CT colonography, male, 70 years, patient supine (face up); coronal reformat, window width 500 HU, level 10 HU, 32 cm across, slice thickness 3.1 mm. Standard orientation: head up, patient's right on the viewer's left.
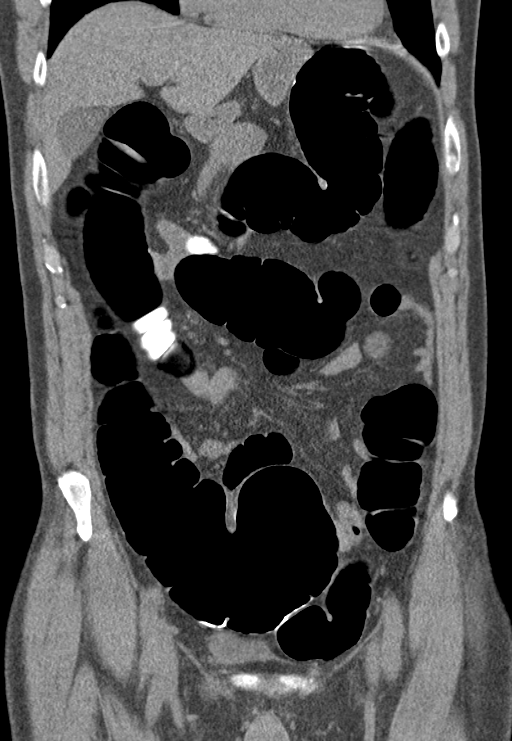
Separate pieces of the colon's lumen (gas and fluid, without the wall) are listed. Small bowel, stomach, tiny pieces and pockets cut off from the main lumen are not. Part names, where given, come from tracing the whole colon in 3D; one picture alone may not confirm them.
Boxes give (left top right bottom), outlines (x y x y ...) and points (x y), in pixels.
The open lumen of the colon shows in 14 places.
1. Colon, on the patient's right: (85 193 159 317); 3.6 cm wide; no fluid.
2. Colon, on the patient's right: (93 335 130 382); 2.2 cm wide; gas-filled, no fluid.
3. Colon, across the midline: outline (132 383 149 399 146 409 167 425 161 442 173 440 180 448 169 465 190 462 198 474 192 489 203 482 221 489 229 536 238 529 241 491 260 471 289 467 317 489 336 542 323 551 335 556 335 565 318 594 308 592 308 599 272 628 237 630 229 626 229 615 224 626 204 624 206 619 172 596 174 584 153 572 149 555 129 541 108 490 98 439 99 430 111 423 101 422 102 406 111 404 114 390); 5.9 cm wide; under 5% fluid, tagged bright, near 560 HU, fluid at (203 622 225 626).
4. Colon, on the patient's right: outline (137 103 156 109 164 118 168 134 186 146 188 162 178 174 148 179 140 170 130 171 130 176 102 160 105 145 123 161 144 168 147 175 156 174 154 162 131 145 105 133 105 126 111 118 121 109); 2.8 cm wide; gas only.
5. Colon, on the patient's right: outline (158 308 164 309 164 317 169 324 169 332 173 336 173 341 181 345 190 358 190 368 180 373 173 373 165 369 158 359 151 356 144 346 143 334 134 326 135 321); 1.8 cm wide; part gas, part fluid.
6. Colon, across the midline: (176 256 359 357); 4.8 cm wide; gas-filled, no fluid.
7. Colon, on the patient's right: (190 239 210 252); 0.8 cm wide; filled with fluid, contrast-tagged, about 680 HU.
8. Colon, near the midline: (222 221 240 231); 0.6 cm wide; gas only.
9. Colon, on the patient's left: outline (331 50 361 51 382 78 383 107 372 104 376 91 369 97 363 90 341 94 363 101 358 111 376 127 362 138 376 137 380 145 380 169 370 172 379 180 378 197 366 212 353 209 353 224 320 239 295 233 296 215 286 228 278 219 277 229 254 229 245 204 239 205 241 219 224 206 235 173 251 159 266 154 293 159 321 191 329 188 306 156 290 104 304 65); 4.0 cm wide; gas, with bright residue at its wall.
10. Colon, on the patient's left: outline (346 570 361 571 367 578 364 583 368 587 368 600 357 639 330 657 292 657 282 648 280 629 313 606 322 611 326 622 332 623 334 615 328 598); 2.8 cm wide; gas-filled; some tagged residue lies along the wall.
11. Colon, on the patient's left: (358 461 420 509); 2.7 cm wide; filled with gas.
12. Colon, on the patient's left: (362 385 435 459); 3.1 cm wide; no fluid.
13. Colon, on the patient's left: (367 512 412 549); 2.1 cm wide; no fluid.
14. Colon, on the patient's left: (385 126 436 222); 3.1 cm wide; gas-filled, no fluid.